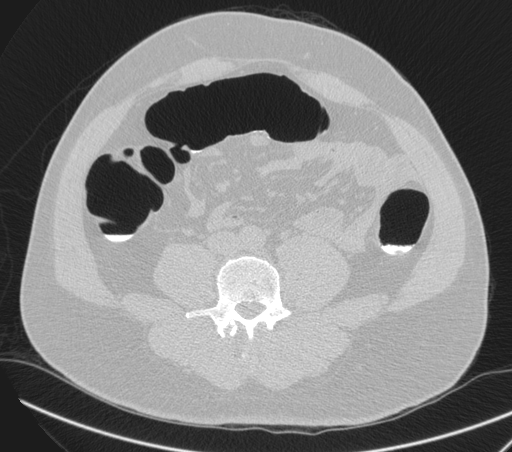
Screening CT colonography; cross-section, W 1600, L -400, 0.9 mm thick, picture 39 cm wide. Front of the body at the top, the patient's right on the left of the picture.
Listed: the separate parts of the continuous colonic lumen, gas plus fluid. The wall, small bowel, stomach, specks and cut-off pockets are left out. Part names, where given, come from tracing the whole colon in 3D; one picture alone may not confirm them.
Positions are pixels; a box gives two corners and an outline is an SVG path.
Patient supine: fluid settles along the back wall.
The slice lies about 1 cm above the iliac crests. Colon lumen: 4 pieces.
1. Cecum-ascending junction, on the patient's right: outline M104 155H108L112 163L124 162L136 173L147 177L162 194L159 207L155 210L150 207L130 236L118 241L109 239L101 227L116 222L91 212L87 205V177L93 164Z; 4.3 cm wide; 5% of it is fluid, tagged (680 HU), up to 7 mm deep, fluid at x1=106 y1=233 x2=130 y2=241.
2. Cecum, on the patient's right: x1=141 y1=147 x2=173 y2=183; 1.8 cm wide; gas only.
3. Transverse colon, across the midline: outline M255 74L284 76L297 85L325 111L326 127L321 130L319 126L314 137L304 140L275 139L263 128L227 134L198 149L184 143L179 148L188 153L185 162L178 161L171 152L176 142L148 129L147 111L169 93Z; 4.5 cm wide; no fluid.
4. Descending colon, on the patient's left: x1=380 y1=190 x2=428 y2=253; 3.4 cm wide; fluid fills about 10%, tagged (590 HU), up to 9 mm deep, fluid at x1=381 y1=242 x2=412 y2=253.